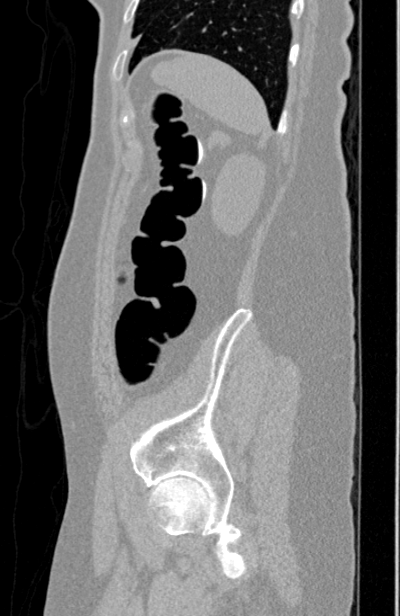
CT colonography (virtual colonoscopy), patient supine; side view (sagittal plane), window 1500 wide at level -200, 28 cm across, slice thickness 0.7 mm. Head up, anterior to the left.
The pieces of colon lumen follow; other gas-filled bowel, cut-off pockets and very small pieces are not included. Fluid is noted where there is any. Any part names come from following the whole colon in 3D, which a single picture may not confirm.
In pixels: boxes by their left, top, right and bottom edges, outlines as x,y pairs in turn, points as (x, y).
The plane lies 9 cm left of the midline. Colon lumen: one piece.
1. Loop of colon: outline (164,93,180,101,180,114,168,121,185,124,180,135,193,136,202,146,199,163,178,164,191,171,187,179,200,180,200,204,189,215,174,215,184,224,182,237,159,242,180,250,183,277,171,285,187,287,195,304,178,335,164,331,162,342,147,338,158,353,146,364,152,366,148,376,130,383,119,366,117,322,134,300,161,306,157,296,135,291,132,242,149,237,141,222,152,198,174,189,160,184,162,148,155,140,160,126,153,111); 3.0 cm wide; under 5% fluid, tagged (500 HU), up to 5 mm deep, fluid at (l=196, t=140, r=202, b=163).